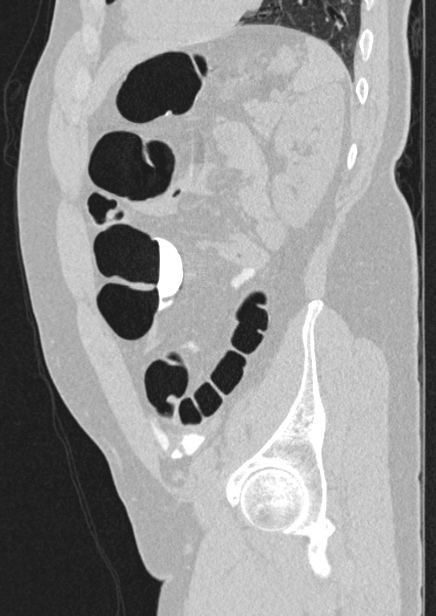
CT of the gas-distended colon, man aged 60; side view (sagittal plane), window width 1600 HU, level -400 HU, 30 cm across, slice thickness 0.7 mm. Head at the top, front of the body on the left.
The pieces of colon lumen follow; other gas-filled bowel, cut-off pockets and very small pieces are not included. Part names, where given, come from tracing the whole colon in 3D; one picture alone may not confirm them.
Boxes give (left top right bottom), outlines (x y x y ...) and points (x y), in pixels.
Patient supine (face up): fluid settles along the posterior wall.
The plane lies 7 cm left of the midline. 9 separate pieces of colon lumen.
| Part | Place | Width | Content |
| --- | --- | --- | --- |
| transverse colon | (89 131 173 199) | 3.6 cm | filled with gas |
| transverse colon | (94 225 182 339) | 3.3 cm | 20% of it is fluid, tagged bright, near 1520 HU, up to 20 mm deep, fluid at (154 238 182 312) |
| transverse colon near the splenic flexure | (117 53 200 122) | 3.8 cm | gas only |
| sigmoid colon | (145 361 187 412) | 2.2 cm | no fluid |
| sigmoid colon near the descending colon | (179 398 200 423) | 1.1 cm | gas only |
| splenic flexure | (195 56 206 74) | 0.5 cm | gas-filled, no fluid |
| junction of the sigmoid and descending colon | outline (205 383 208 383 221 399 221 402 217 406 217 408 209 415 203 414 197 399 195 398 195 393) | 1.4 cm | gas only |
| junction of the sigmoid and descending colon | outline (228 351 234 351 243 357 244 364 241 367 242 374 239 380 232 389 225 394 212 380 211 376) | 1.8 cm | gas-filled, no fluid |
| junction of the sigmoid and descending colon | outline (256 293 260 293 264 297 264 302 256 302 255 305 264 310 267 319 266 327 265 329 256 329 256 332 261 335 261 339 254 349 249 353 245 353 234 346 232 338 240 323 237 316 239 309 251 295) | 1.7 cm | filled with gas |